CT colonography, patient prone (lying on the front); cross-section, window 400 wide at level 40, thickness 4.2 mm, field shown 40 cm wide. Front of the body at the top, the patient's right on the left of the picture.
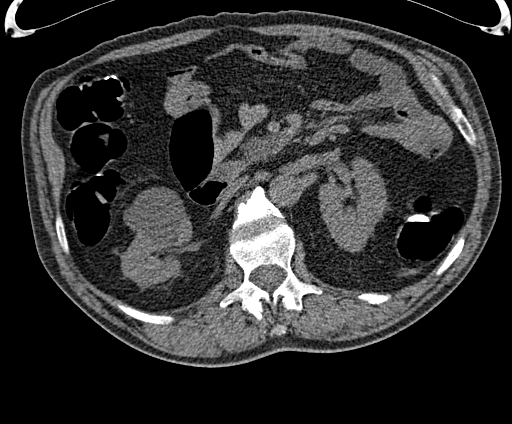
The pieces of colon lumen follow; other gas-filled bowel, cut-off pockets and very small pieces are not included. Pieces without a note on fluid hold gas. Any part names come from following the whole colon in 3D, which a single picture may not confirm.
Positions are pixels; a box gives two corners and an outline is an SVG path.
Height: about 9 cm above the iliac crests. The open lumen of the colon shows in 7 places.
Transverse colon, on the patient's right, at x1=58 y1=80 x2=121 y2=128: 2.5 cm wide. Ascending colon, on the patient's right, at outline M83 186H89L91 193L99 203L107 219L104 232L93 243H86L80 238V235L85 231L76 223L77 204L69 196Z: 2.1 cm wide. Transverse colon, on the patient's right, at outline M93 125H102L106 127L104 130L92 134L89 138L91 140L101 141L102 152L107 154L108 158L97 170L89 171L85 169L84 165L91 162L93 159L87 154H84L81 159H77L72 146L77 132Z: 1.5 cm wide. Ascending colon, on the patient's right, at outline M95 177H102L112 185L114 188V193L110 198L107 197L91 183L92 179Z: 1.0 cm wide. Transverse colon near the right colic (hepatic) flexure, on the patient's right, at x1=112 y1=131 x2=125 y2=155: 1.1 cm wide. Descending colon, on the patient's left, at x1=400 y1=216 x2=450 y2=258: 2.5 cm wide, about 5% fluid, tagged (710 HU), up to 6 mm deep, fluid at x1=409 y1=216 x2=428 y2=223. Descending colon, on the patient's left, at x1=447 y1=210 x2=460 y2=228: 0.9 cm wide.